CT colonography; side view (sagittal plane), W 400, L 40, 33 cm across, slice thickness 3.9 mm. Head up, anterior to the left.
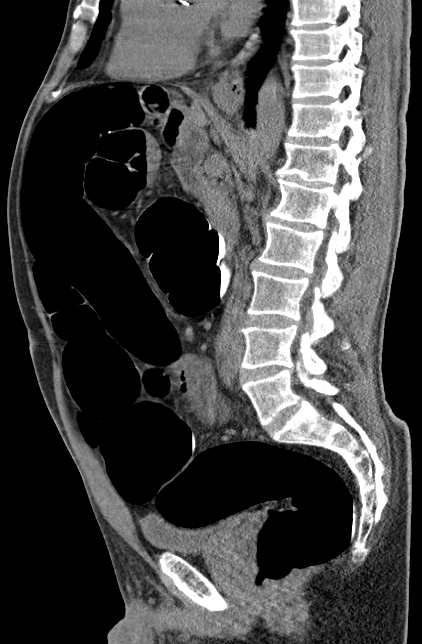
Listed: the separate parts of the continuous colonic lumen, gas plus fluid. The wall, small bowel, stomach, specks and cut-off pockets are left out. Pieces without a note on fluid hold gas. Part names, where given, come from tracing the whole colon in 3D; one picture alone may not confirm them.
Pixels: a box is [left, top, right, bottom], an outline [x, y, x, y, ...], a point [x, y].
Patient supine: fluid settles along the posterior wall.
The plane lies 1 cm right of the midline. 5 separate pieces of colon lumen.
1. Loop of colon: outline [98, 89, 114, 97, 125, 110, 127, 120, 123, 125, 98, 131, 93, 152, 80, 162, 80, 199, 126, 249, 172, 329, 177, 353, 165, 362, 143, 358, 119, 341, 69, 278, 52, 263, 34, 255, 26, 236, 22, 192, 36, 129, 65, 97]; 5.5 cm wide.
2. Loop of colon: [64, 337, 136, 419]; 5.2 cm wide.
3. Loop of colon: [101, 404, 194, 503]; 6.1 cm wide; under 5% fluid, contrast-tagged, about 310 HU, up to 3 mm deep, fluid at [191, 437, 194, 451].
4. Loop of colon: [136, 199, 229, 314]; 4.8 cm wide; fluid fills about 5%, tagged bright, near 740 HU, up to 9 mm deep, fluid at [214, 238, 224, 264] and [218, 266, 229, 297].
5. Loop of colon: outline [243, 442, 260, 443, 308, 458, 341, 481, 350, 497, 350, 506, 357, 511, 354, 537, 348, 536, 346, 546, 325, 560, 294, 565, 275, 577, 265, 574, 258, 581, 263, 570, 259, 559, 260, 535, 274, 513, 300, 510, 292, 495, 257, 501, 199, 525, 180, 524, 161, 511, 158, 499, 163, 490, 200, 455, 219, 446]; 5.2 cm wide; a little fluid, near 160 HU, up to 7 mm deep, fluid at [349, 507, 357, 537].